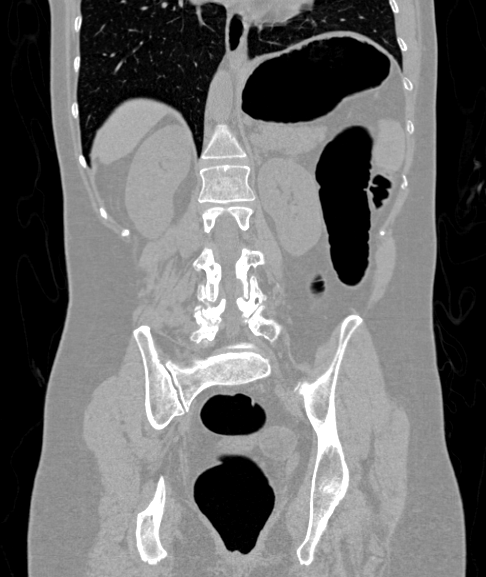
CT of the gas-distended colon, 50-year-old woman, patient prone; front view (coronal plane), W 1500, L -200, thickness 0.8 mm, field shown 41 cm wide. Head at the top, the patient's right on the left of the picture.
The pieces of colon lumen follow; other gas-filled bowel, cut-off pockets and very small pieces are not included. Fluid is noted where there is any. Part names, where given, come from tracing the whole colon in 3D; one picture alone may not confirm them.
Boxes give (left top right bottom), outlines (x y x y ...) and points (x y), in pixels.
3 separate pieces of colon lumen.
1. Rectum, near the midline: (194 457 274 553); 5.8 cm wide.
2. Colonic loop, near the midline: (201 394 264 434); 3.3 cm wide.
3. Colonic loop, on the patient's left: (316 127 371 285); 4.3 cm wide.